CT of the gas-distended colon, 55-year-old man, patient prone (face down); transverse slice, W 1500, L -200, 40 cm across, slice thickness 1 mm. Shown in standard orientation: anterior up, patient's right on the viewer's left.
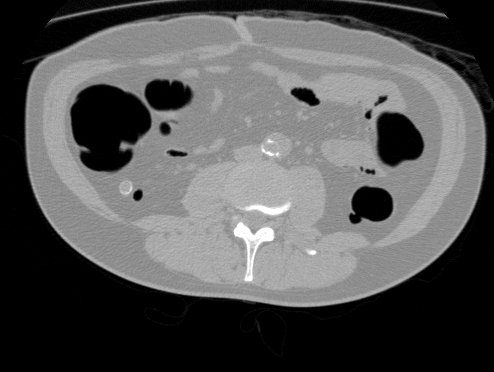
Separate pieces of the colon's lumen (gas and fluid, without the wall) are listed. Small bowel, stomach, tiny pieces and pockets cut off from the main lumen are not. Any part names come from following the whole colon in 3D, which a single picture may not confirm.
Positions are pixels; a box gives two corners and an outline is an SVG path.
Level: about 3 cm above the iliac crests. Colon lumen: 4 pieces.
Ascending colon, on the patient's right, at x1=71 y1=85 x2=150 y2=170: 4.8 cm wide, filled with gas. Transverse colon, on the patient's right, at x1=146 y1=81 x2=190 y2=109: 2.1 cm wide, gas-filled, no fluid. Descending colon, on the patient's left, at x1=350 y1=187 x2=391 y2=222: 2.5 cm wide, gas-filled, no fluid. Transverse colon, on the patient's left, at x1=378 y1=113 x2=422 y2=164: 3.2 cm wide, gas-filled, no fluid.
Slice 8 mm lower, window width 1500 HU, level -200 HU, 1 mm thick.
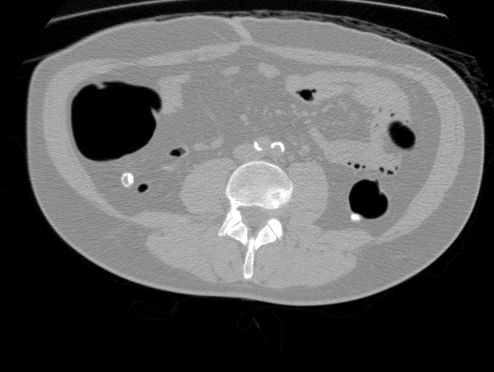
The open lumen of the colon shows in 3 places.
Ascending colon near the cecum, on the patient's right, at x1=72 y1=83 x2=159 y2=159: 5.6 cm wide, no fluid. Descending colon, on the patient's left, at x1=349 y1=180 x2=386 y2=217: 2.4 cm wide, gas-filled; some tagged residue lies along the wall. Transverse colon, on the patient's left, at x1=390 y1=123 x2=413 y2=147: 1.4 cm wide, gas only.
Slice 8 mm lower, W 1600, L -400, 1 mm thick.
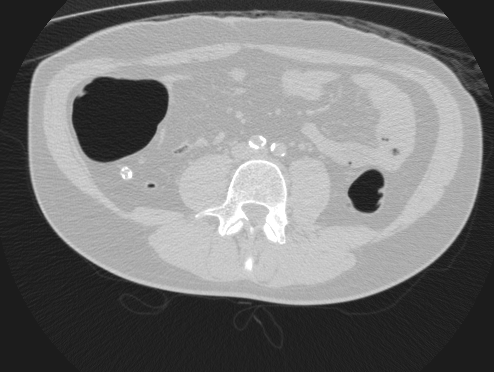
The open lumen of the colon shows in 2 places.
Upper cecum or lowest ascending colon, on the patient's right, at x1=73 y1=77 x2=167 y2=161: 6.1 cm wide, gas only. Descending colon, on the patient's left, at x1=348 y1=170 x2=382 y2=211: 2.2 cm wide, gas only.